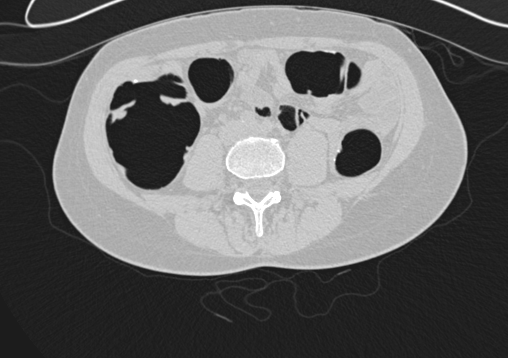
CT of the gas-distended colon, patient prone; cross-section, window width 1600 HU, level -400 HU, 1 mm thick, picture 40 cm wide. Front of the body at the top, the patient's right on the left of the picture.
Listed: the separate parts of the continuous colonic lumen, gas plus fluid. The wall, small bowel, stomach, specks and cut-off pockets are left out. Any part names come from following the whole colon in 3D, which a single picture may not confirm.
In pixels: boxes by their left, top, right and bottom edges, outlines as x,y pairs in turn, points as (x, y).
Level: about 1 cm above the iliac crests. Colon lumen: 5 pieces.
1. Stretch from the ascending colon to the cecum, on the patient's right: (l=106, t=75, r=199, b=188); 5.5 cm wide; gas-filled, no fluid.
2. Transverse colon, on the patient's right: (l=189, t=58, r=232, b=101); 3.0 cm wide; gas-filled, no fluid.
3. Transverse colon, on the patient's left: (l=286, t=51, r=343, b=96); 3.0 cm wide; no fluid.
4. Descending colon, on the patient's left: (l=336, t=130, r=380, b=175); 3.0 cm wide; gas only.
5. Transverse colon, on the patient's left: (l=347, t=63, r=360, b=87); 0.9 cm wide; filled with gas.